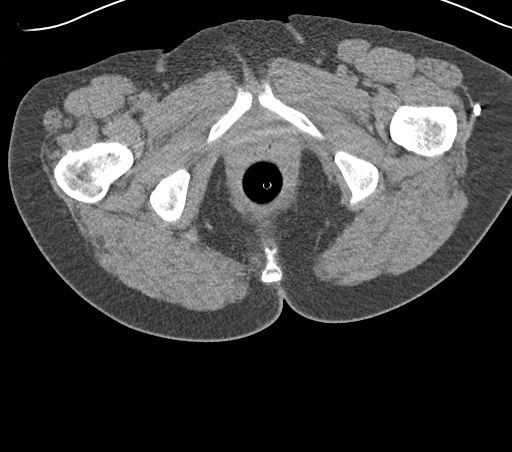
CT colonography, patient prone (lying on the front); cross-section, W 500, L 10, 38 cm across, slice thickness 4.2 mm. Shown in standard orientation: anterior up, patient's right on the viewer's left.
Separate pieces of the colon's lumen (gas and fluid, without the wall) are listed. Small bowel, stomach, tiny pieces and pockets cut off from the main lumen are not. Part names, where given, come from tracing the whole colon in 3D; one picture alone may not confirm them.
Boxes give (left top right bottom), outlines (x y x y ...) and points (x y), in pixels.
Level: about 19 cm below the iliac crests. Colon lumen: one piece.
1. Rectum, near the midline: (244 164 280 199); 2.6 cm wide; no fluid.